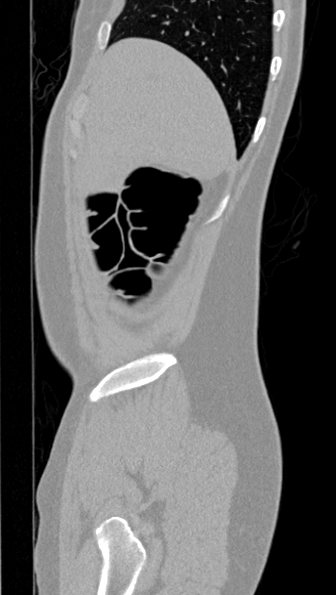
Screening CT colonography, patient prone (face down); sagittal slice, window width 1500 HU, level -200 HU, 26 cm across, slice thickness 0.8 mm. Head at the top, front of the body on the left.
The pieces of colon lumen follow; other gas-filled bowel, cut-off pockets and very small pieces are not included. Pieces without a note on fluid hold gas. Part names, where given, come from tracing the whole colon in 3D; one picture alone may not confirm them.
Positions are pixels; a box gives two corners and an outline is an SVG path.
The plane lies 12 cm right of the midline. Colon lumen: one piece.
1. Right colic (hepatic) flexure running into the ascending colon: outline M140 168L192 178L200 185L197 204L187 215L179 240L165 262L154 260L165 256L163 252L149 256L138 250L131 236L134 229L148 228L133 225L131 213L143 210L130 209L122 198L123 190L131 186L125 183L127 178Z; 4.1 cm wide.